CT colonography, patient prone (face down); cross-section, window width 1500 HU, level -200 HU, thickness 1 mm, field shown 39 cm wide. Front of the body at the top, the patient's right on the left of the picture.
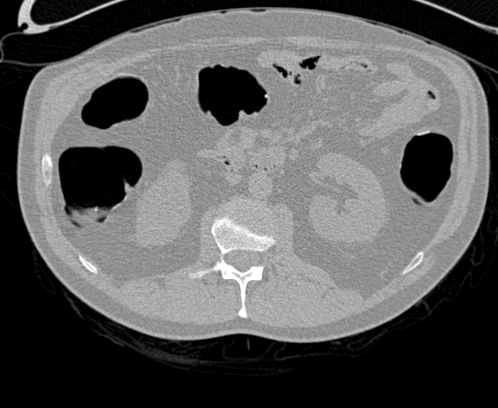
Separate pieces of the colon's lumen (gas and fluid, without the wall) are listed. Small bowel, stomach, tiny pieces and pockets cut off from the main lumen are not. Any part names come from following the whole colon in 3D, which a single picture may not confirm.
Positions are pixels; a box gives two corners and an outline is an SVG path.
The slice lies about 9 cm above the top of the iliac crests. 4 separate pieces of colon lumen.
1. Ascending colon, on the patient's right: x1=59 y1=146 x2=141 y2=213; 4.6 cm wide; no fluid.
2. Transverse colon, on the patient's right: x1=82 y1=78 x2=147 y2=128; 3.1 cm wide; no fluid.
3. Transverse colon, near the midline: x1=199 y1=65 x2=265 y2=124; 3.7 cm wide; filled with gas.
4. Descending colon, on the patient's left: x1=401 y1=133 x2=451 y2=200; 3.7 cm wide; no fluid.